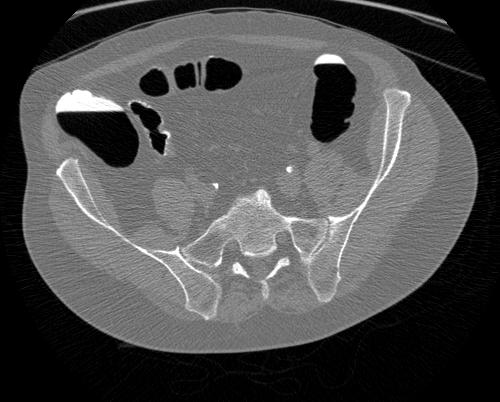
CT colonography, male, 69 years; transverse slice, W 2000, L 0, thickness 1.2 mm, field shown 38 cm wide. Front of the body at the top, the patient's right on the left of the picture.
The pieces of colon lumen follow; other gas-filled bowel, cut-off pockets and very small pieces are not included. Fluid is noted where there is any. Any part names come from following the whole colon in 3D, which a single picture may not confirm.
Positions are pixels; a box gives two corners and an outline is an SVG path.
Patient prone: fluid settles along the front wall.
Height: about 6 cm below the iliac crests. 5 separate pieces of colon lumen.
1. Cecum, on the patient's right: outline M75 90L89 91L122 108L137 135L136 153L130 163L123 166L107 163L62 127L56 111L58 101L64 94Z; 3.9 cm wide; fluid fills about 30%, tagged (1170 HU), up to 19 mm deep, fluid at x1=56 y1=90 x2=122 y2=114.
2. Sigmoid colon, on the patient's right: x1=140 y1=69 x2=167 y2=95; 1.8 cm wide.
3. Sigmoid colon, on the patient's right: x1=175 y1=64 x2=194 y2=88; 1.4 cm wide.
4. Sigmoid colon, near the midline: x1=205 y1=58 x2=241 y2=90; 2.1 cm wide.
5. Sigmoid colon, on the patient's left: x1=311 y1=54 x2=355 y2=141; 2.9 cm wide; 10% of it is fluid, tagged bright, near 1100 HU, up to 9 mm deep, fluid at x1=315 y1=54 x2=344 y2=65.